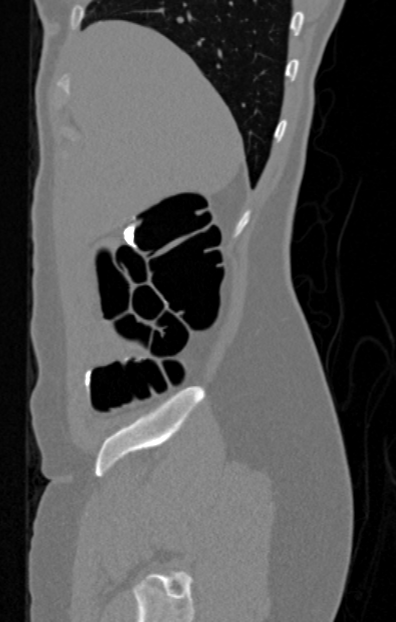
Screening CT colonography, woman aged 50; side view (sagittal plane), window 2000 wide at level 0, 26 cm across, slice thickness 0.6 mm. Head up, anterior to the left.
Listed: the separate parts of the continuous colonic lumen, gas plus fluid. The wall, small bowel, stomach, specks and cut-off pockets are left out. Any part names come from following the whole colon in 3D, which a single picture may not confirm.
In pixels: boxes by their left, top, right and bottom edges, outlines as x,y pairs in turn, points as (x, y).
The fluid lies against the anterior wall of the bowel, so the patient is prone (face down).
The plane lies 9 cm right of the midline. The open lumen of the colon shows in 4 places.
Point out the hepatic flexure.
Outline (179,194,200,195,206,205,196,208,193,213,195,216,209,213,209,221,199,229,171,239,150,255,152,249,143,250,127,243,124,230,128,223,133,223,138,228,143,221,138,216,140,214), 2.5 cm wide, about 10% fluid, contrast-tagged, about 1930 HU, up to 9 mm deep, fluid at (l=124, t=223, r=137, b=246); hepatic flexure running into the ascending colon, outline (212,225,219,231,220,241,202,252,216,250,221,257,214,265,223,270,218,308,210,325,195,329,183,319,185,310,170,308,170,302,156,288,149,262,190,237,205,233), 3.8 cm wide, filled with gas.
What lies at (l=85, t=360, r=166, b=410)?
Cecum, 2.6 cm wide, 5% of it is fluid, tagged bright, near 710 HU, up to 5 mm deep, fluid at (l=85, t=369, r=92, b=399).
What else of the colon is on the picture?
Cecum-ascending junction, (l=163, t=360, r=183, b=384), 1.0 cm wide, filled with gas.